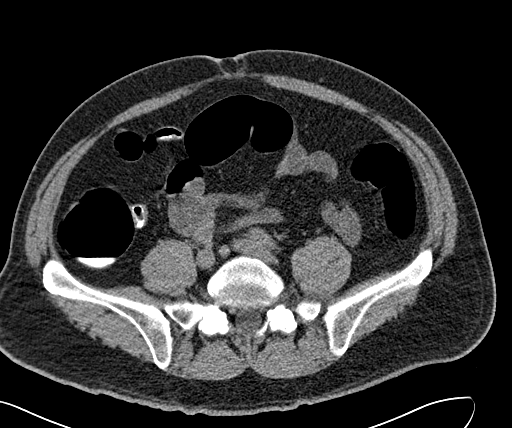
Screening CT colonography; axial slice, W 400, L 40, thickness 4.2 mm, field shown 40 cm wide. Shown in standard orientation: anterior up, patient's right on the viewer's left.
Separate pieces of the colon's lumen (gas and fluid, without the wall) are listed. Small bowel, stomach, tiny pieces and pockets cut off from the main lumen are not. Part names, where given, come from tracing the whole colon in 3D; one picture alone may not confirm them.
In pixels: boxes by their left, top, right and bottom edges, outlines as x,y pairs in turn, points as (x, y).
Patient supine: fluid settles along the posterior wall.
The slice lies about 3 cm below the iliac crests. The open lumen of the colon shows in 3 places.
1. Cecum, on the patient's right: (l=64, t=191, r=132, b=265); 4.7 cm wide; fluid fills about 10%, tagged bright, near 640 HU, up to 9 mm deep, fluid at (l=78, t=255, r=113, b=265).
2. Sigmoid colon, across the midline: (l=185, t=96, r=291, b=163); 3.8 cm wide; filled with gas.
3. Junction of the sigmoid and descending colon, on the patient's left: outline (380,144,392,147,403,158,408,170,413,210,409,227,404,232,392,228,387,218,388,207,384,190,396,182,387,180,376,185,369,178,358,176,354,171,355,162,360,155,367,148); 2.9 cm wide; no fluid.